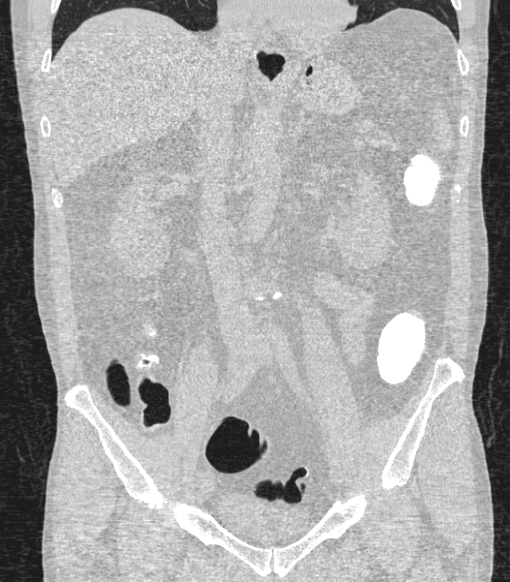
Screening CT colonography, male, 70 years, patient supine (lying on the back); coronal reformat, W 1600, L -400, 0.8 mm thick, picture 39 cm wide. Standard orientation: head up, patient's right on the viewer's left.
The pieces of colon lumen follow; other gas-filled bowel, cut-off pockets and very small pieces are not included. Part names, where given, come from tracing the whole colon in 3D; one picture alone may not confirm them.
In pixels: boxes by their left, top, right and bottom edges, outlines as x,y pairs in turn, points as (x, y).
Colon lumen: 4 pieces.
Sigmoid colon near the rectum, near the midline, at (l=206, t=417, r=265, b=472): 3.5 cm wide, filled with gas. Sigmoid colon, near the midline, at outline (299,468,303,468,305,470,303,476,299,476,294,480,294,483,300,494,299,500,288,501,285,500,283,495,276,495,274,498,269,499,267,497,256,494,258,487,262,485,261,483,270,482,272,486,280,484,284,488,287,482,290,480,293,472): 1.2 cm wide, no fluid. Sigmoid-descending junction, on the patient's left, at (l=377, t=313, r=424, b=383): 3.4 cm wide, fluid-filled, almost no gas, tagged (1100 HU). Descending colon, on the patient's left, at (l=404, t=155, r=440, b=204): 2.6 cm wide, fluid-filled, almost no gas, tagged bright, near 1690 HU.